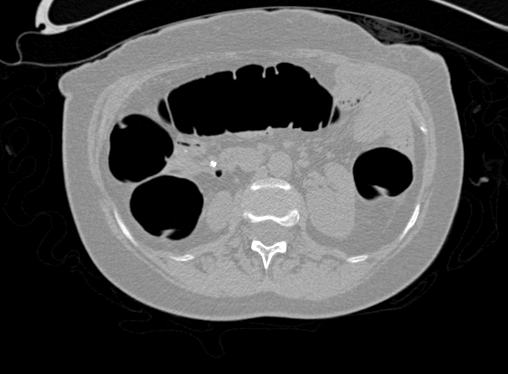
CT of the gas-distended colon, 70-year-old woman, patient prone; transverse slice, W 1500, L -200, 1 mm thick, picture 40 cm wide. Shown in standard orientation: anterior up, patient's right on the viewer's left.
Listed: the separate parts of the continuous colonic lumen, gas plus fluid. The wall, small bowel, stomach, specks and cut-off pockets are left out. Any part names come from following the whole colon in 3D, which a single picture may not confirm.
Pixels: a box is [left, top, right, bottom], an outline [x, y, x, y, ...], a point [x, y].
Level: about 8 cm above the iliac crests. 5 separate pieces of colon lumen.
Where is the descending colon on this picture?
On the patient's left, [353, 148, 411, 198], 3.0 cm wide, no fluid.
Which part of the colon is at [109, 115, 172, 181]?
Transverse colon, 4.1 cm wide, no fluid.
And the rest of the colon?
Ascending colon, on the patient's right, [130, 176, 202, 239], 4.1 cm wide, no fluid.
Transverse colon, on the patient's right, [159, 101, 169, 121], 0.6 cm wide, gas only.
Transverse colon, across the midline, [168, 63, 331, 135], 4.3 cm wide, gas only.